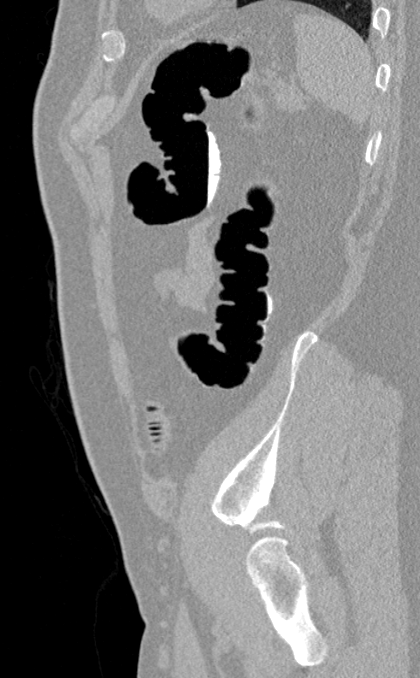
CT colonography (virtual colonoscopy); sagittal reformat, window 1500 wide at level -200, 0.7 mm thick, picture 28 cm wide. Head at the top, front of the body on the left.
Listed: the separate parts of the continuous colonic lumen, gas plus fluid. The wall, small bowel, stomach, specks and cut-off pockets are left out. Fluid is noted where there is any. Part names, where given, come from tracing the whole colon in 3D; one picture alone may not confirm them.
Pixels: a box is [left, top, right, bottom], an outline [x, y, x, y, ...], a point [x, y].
The fluid lies against the posterior wall of the bowel, so the patient is supine (face up).
The plane lies 10 cm left of the midline. The open lumen of the colon shows in 2 places.
Left colic (splenic) flexure running into the transverse colon at outline [193, 43, 225, 45, 227, 52, 241, 48, 248, 55, 247, 69, 239, 78, 238, 87, 223, 97, 214, 97, 201, 85, 198, 91, 203, 109, 181, 114, 185, 122, 198, 120, 213, 135, 220, 163, 218, 181, 210, 203, 194, 215, 167, 223, 146, 223, 135, 215, 135, 207, 128, 198, 129, 179, 139, 165, 152, 166, 158, 172, 156, 180, 163, 179, 164, 189, 169, 194, 179, 193, 169, 177, 176, 172, 164, 165, 173, 157, 165, 156, 160, 147, 163, 142, 153, 139, 152, 129, 143, 116, 143, 101, 146, 95, 156, 92, 152, 83, 162, 61]: 3.1 cm wide, fluid fills about 5%, tagged (1080 HU), up to 11 mm deep, fluid at [205, 131, 220, 205]. Descending colon near the sigmoid colon at outline [255, 189, 263, 190, 272, 211, 258, 228, 266, 245, 244, 246, 267, 264, 266, 283, 256, 288, 265, 296, 265, 317, 255, 323, 261, 328, 255, 341, 260, 351, 245, 362, 240, 383, 207, 384, 179, 352, 179, 343, 200, 334, 219, 352, 227, 351, 217, 337, 223, 324, 217, 308, 236, 304, 220, 294, 221, 276, 237, 271, 223, 268, 215, 248, 231, 214, 254, 210, 248, 197]: 2.5 cm wide, gas, with bright residue at its wall.